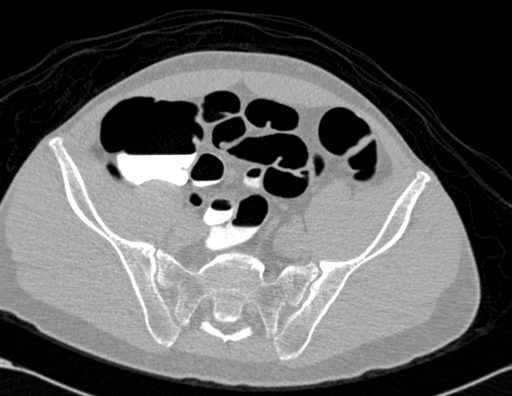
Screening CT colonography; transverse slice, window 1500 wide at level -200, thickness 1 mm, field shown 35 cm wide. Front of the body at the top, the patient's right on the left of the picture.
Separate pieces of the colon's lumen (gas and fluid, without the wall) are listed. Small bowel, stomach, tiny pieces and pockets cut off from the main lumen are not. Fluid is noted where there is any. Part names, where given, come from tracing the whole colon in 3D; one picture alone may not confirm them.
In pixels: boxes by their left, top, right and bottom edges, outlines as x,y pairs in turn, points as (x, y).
The fluid lies against the back wall of the bowel, so the patient is supine.
Height: about 7 cm below the top of the iliac crests. Colon lumen: 3 pieces.
Cecum, on the patient's right, at (l=101, t=97, r=202, b=185): 5.2 cm wide, about 30% fluid, contrast-tagged, about 1240 HU, up to 24 mm deep, fluid at (l=118, t=150, r=194, b=185). Sigmoid colon, on the patient's left, at (l=319, t=108, r=369, b=154): 2.7 cm wide. Sigmoid colon near the descending colon, on the patient's left, at outline (373,141,375,146,375,162,373,165,373,172,367,178,358,179,355,177,355,175,360,171,360,169,353,168,349,162,349,159,358,154): 1.3 cm wide.